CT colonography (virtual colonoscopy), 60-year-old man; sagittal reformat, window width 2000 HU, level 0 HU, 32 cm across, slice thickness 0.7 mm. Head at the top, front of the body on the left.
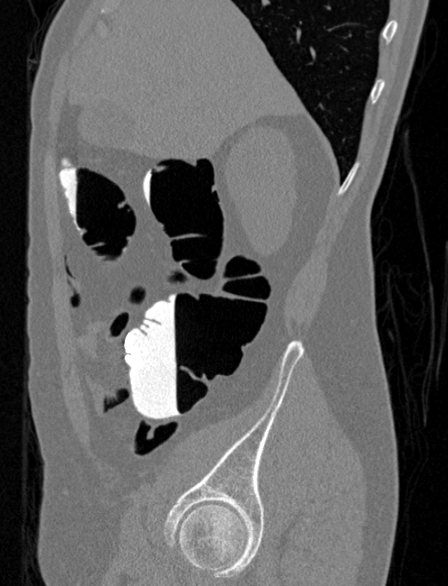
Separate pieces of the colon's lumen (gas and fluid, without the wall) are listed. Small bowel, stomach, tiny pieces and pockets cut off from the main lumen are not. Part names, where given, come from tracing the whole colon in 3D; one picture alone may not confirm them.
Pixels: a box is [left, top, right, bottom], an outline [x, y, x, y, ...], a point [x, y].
Position: prone (face down), as the fluid layers on the anterior side.
The plane lies 10 cm right of the midline. Colon lumen: 6 pieces.
Colonic loop at outline [64, 168, 101, 175, 121, 191, 124, 198, 116, 207, 121, 209, 128, 205, 126, 210, 133, 213, 134, 227, 125, 237, 126, 243, 118, 255, 98, 253, 94, 248, 105, 245, 105, 242, 99, 240, 87, 244, 83, 237, 88, 230, 74, 224, 59, 177]: 3.5 cm wide, 15% of it is fluid, tagged (900 HU), up to 15 mm deep, fluid at [59, 168, 79, 225]. Colonic loop at [123, 294, 266, 413]: 5.1 cm wide, fluid fills about 45%, tagged bright, near 980 HU, up to 41 mm deep, fluid at [123, 295, 180, 413]. Colonic loop at [132, 290, 143, 301]: 0.7 cm wide, filled with gas. Colonic loop at outline [169, 159, 193, 167, 199, 159, 206, 159, 212, 167, 210, 192, 216, 193, 222, 230, 219, 253, 213, 259, 214, 271, 206, 279, 187, 271, 182, 264, 190, 259, 177, 261, 171, 245, 173, 240, 206, 236, 191, 231, 168, 235, 145, 198, 143, 182, 148, 171, 165, 171, 169, 166, 159, 164]: 4.4 cm wide, under 5% fluid, tagged (970 HU), up to 7 mm deep, fluid at [143, 171, 152, 201]. Colonic loop at [223, 276, 269, 299]: 1.5 cm wide, gas-filled, no fluid. Colonic loop at [225, 256, 259, 276]: 1.4 cm wide, gas only.